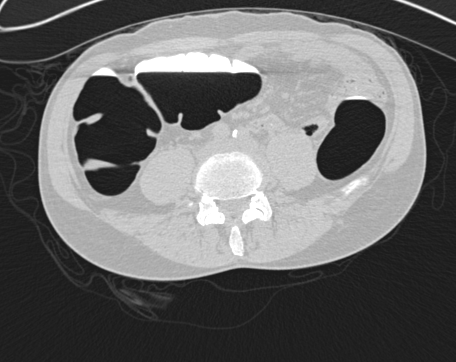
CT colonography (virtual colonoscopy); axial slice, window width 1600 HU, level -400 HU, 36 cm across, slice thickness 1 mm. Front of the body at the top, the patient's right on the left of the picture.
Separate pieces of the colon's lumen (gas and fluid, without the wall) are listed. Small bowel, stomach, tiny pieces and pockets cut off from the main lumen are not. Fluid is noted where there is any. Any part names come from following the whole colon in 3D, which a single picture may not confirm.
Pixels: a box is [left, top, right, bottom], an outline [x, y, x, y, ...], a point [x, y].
Patient prone (lying on the front): fluid settles along the front wall.
Height: at the iliac crests. 3 separate pieces of colon lumen.
1. Cecum near the ascending colon, on the patient's right: outline [103, 68, 112, 71, 123, 86, 135, 89, 160, 123, 157, 131, 145, 128, 146, 135, 155, 139, 154, 146, 143, 159, 129, 164, 137, 165, 138, 169, 129, 185, 116, 194, 96, 190, 85, 172, 119, 166, 93, 157, 81, 163, 75, 142, 81, 124, 93, 124, 104, 114, 95, 112, 78, 120, 74, 117, 75, 103, 86, 82]; 4.1 cm wide; a little fluid, contrast-tagged, about 590 HU, up to 8 mm deep, fluid at [92, 68, 116, 77].
2. Transverse colon, on the patient's right: [136, 53, 260, 129]; 4.9 cm wide; fluid fills about 30%, tagged bright, near 880 HU, up to 18 mm deep, fluid at [136, 53, 257, 75].
3. Descending colon near the sigmoid colon, on the patient's left: [317, 100, 384, 179]; 3.8 cm wide; gas, with bright residue at its wall.